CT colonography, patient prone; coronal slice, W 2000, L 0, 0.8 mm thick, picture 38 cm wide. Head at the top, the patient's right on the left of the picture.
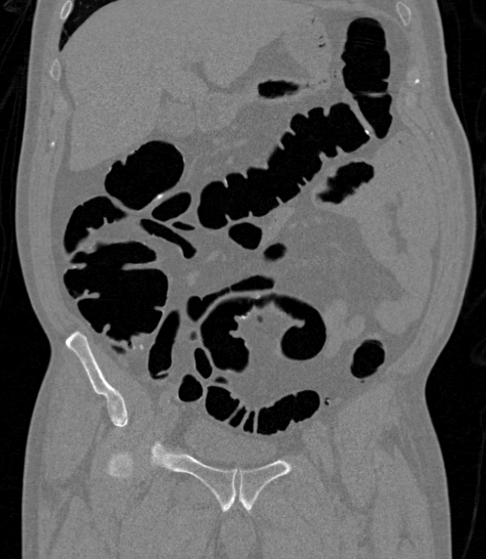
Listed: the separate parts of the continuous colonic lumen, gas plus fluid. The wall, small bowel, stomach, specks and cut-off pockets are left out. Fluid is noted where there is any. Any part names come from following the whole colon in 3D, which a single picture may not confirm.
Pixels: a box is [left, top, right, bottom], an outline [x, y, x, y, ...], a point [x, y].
12 separate pieces of colon lumen.
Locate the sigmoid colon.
Near the midline, outline [239, 299, 246, 299, 248, 302, 265, 300, 260, 305, 253, 303, 244, 313, 233, 315, 237, 326, 236, 329, 230, 329, 228, 334, 243, 341, 247, 350, 247, 360, 240, 370, 229, 367, 222, 369, 216, 366, 209, 348, 204, 344, 201, 326, 217, 306], 2.5 cm wide, gas, with bright residue at its wall; near the midline, [206, 386, 238, 420], 2.1 cm wide; near the midline, [230, 407, 245, 426], 0.6 cm wide; near the midline, [244, 412, 253, 431], 0.6 cm wide; on the patient's left, outline [303, 391, 313, 391, 318, 396, 318, 405, 310, 416, 297, 421, 292, 418, 284, 429, 277, 429, 275, 432, 262, 433, 257, 431, 259, 413, 264, 407, 268, 409, 282, 398, 289, 395, 296, 397, 299, 392], 1.9 cm wide; on the patient's left, outline [273, 296, 293, 299, 317, 311, 324, 327, 325, 338, 321, 348, 314, 355, 307, 358, 294, 358, 285, 354, 282, 349, 284, 335, 292, 327, 302, 328, 305, 325, 305, 319, 294, 317, 290, 312, 284, 310, 274, 298, 269, 299], 2.4 cm wide.
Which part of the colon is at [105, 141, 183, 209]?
Transverse colon near the right colic (hepatic) flexure, 3.8 cm wide, gas-filled; some tagged residue lies along the wall.
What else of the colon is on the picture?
Cecum, on the patient's right, outline [129, 243, 145, 246, 155, 257, 144, 262, 125, 262, 120, 268, 157, 269, 165, 275, 167, 285, 164, 303, 153, 306, 161, 312, 156, 326, 150, 332, 131, 334, 129, 345, 127, 339, 107, 334, 109, 323, 98, 332, 82, 314, 78, 302, 97, 299, 99, 292, 89, 293, 85, 288, 74, 297, 64, 281, 69, 269, 79, 270, 87, 265, 84, 261, 72, 261, 77, 253, 88, 255, 100, 246], 4.3 cm wide.
Transverse colon, on the patient's right, outline [183, 192, 186, 192, 190, 198, 189, 204, 184, 211, 176, 216, 170, 217, 165, 220, 153, 216, 152, 212, 155, 208, 167, 200, 182, 194], 1.4 cm wide.
Transverse colon, on the patient's left, outline [339, 103, 348, 105, 367, 140, 349, 152, 336, 144, 334, 156, 327, 156, 321, 149, 317, 155, 319, 169, 309, 180, 301, 177, 304, 183, 296, 183, 299, 190, 291, 198, 284, 202, 276, 196, 278, 204, 266, 213, 254, 215, 249, 210, 246, 216, 236, 219, 225, 213, 225, 224, 216, 228, 203, 225, 198, 208, 206, 186, 219, 181, 227, 188, 226, 177, 230, 174, 247, 179, 251, 168, 267, 170, 276, 149, 285, 148, 283, 136, 296, 134, 291, 127, 294, 116, 307, 119, 311, 110, 321, 108, 327, 117, 332, 106], 2.8 cm wide.
Left colic (splenic) flexure running into the transverse colon, on the patient's left, [342, 18, 391, 137], 3.4 cm wide.
Sigmoid-descending junction, on the patient's left, [351, 341, 383, 377], 2.1 cm wide.